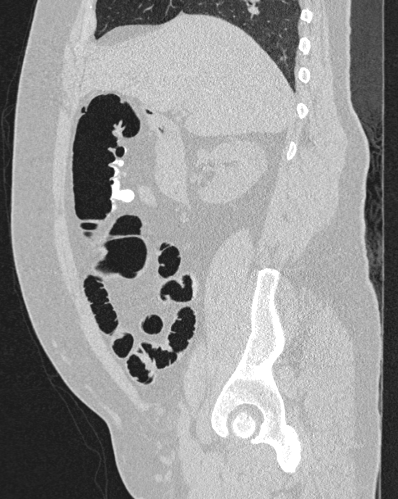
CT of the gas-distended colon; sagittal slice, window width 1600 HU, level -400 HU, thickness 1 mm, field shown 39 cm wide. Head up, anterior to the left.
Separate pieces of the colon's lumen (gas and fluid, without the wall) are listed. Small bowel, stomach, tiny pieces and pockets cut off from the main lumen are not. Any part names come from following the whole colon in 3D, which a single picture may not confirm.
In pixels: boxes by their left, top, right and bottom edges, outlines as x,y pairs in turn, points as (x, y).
Position: supine (lying on the back), as the fluid layers on the posterior side.
The plane lies 6 cm right of the midline. Colon lumen: 4 pieces.
1. Transverse colon running into the hepatic flexure: (l=73, t=94, r=139, b=219); 4.4 cm wide; fluid fills about 10%, tagged bright, near 550 HU, fluid at (l=113, t=160, r=122, b=163) and outline (113,166,117,168,121,175,124,175,118,180,118,188,120,190,130,190,134,194,133,198,115,198,113,201,109,199,111,195,110,185,113,183,113,180,109,179,114,174,114,169,111,167).
2. Transverse colon: (l=81, t=223, r=95, b=228); 0.5 cm wide; no fluid.
3. Cecum: (l=98, t=238, r=145, b=277); 3.5 cm wide; gas-filled, no fluid.
4. Cecum near the ascending colon: (l=110, t=215, r=140, b=234); 1.9 cm wide; gas-filled, no fluid.